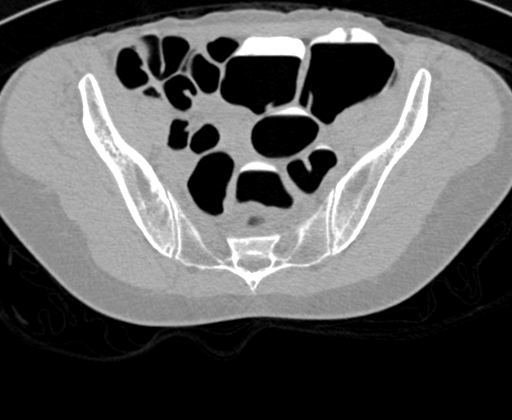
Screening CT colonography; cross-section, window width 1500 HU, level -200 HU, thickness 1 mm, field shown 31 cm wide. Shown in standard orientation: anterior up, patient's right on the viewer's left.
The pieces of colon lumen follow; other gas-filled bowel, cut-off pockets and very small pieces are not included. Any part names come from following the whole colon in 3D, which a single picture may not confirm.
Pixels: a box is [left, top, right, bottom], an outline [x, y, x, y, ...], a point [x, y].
Position: prone (face down), as the fluid layers on the front side.
Level: about 7 cm below the iliac crests. 6 separate pieces of colon lumen.
| Part | Side | Place | Width | Content |
| --- | --- | --- | --- | --- |
| sigmoid colon | on the patient's right | [188, 153, 232, 214] | 2.2 cm | filled with gas |
| transverse colon | near the midline | [221, 37, 302, 113] | 3.2 cm | about 20% fluid, tagged bright, near 810 HU, up to 13 mm deep, fluid at [254, 37, 302, 58] |
| sigmoid colon | near the midline | [237, 162, 291, 206] | 2.2 cm | fluid fills about 15%, tagged (660 HU), up to 7 mm deep, fluid at [242, 162, 275, 173] |
| sigmoid colon | near the midline | [252, 108, 317, 156] | 2.6 cm | 10% of it is fluid, tagged bright, near 610 HU, up to 6 mm deep, fluid at [277, 108, 304, 117] |
| sigmoid colon | on the patient's left | outline [315, 151, 332, 152, 335, 157, 335, 163, 327, 169, 316, 188, 308, 192, 296, 183, 289, 174, 287, 168, 290, 163, 299, 160, 304, 168, 310, 173, 312, 171, 312, 165, 309, 156] | 1.2 cm | filled with gas |
| transverse colon | on the patient's left | outline [336, 29, 360, 29, 371, 34, 392, 59, 393, 66, 377, 92, 344, 107, 326, 123, 312, 113, 314, 96, 310, 90, 305, 105, 300, 98, 312, 58, 312, 41] | 4.3 cm | 15% of it is fluid, contrast-tagged, about 700 HU, up to 10 mm deep, fluid at [312, 29, 378, 45] |